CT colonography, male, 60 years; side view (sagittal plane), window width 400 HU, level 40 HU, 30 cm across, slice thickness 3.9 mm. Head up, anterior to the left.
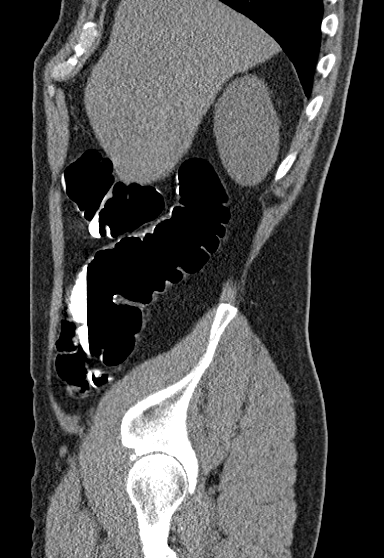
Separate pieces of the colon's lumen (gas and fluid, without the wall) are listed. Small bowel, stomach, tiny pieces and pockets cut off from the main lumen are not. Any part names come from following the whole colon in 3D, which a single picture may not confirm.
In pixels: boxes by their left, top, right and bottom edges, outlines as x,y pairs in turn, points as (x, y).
Position: prone (face down), as the fluid layers on the front side.
The plane lies 9 cm right of the midline. 2 separate pieces of colon lumen.
| Part | Place | Width | Content |
| --- | --- | --- | --- |
| transverse colon | outline (90,151,99,156,96,159,98,164,108,161,111,165,108,172,111,181,91,218,99,216,114,198,114,188,118,183,124,187,126,202,132,197,131,186,153,188,162,201,159,212,114,236,110,225,104,223,102,227,108,226,109,233,101,233,100,222,86,217,89,209,80,209,67,190,67,168) | 3.1 cm | gas, with bright residue at its wall |
| stretch from the ascending colon to the cecum | outline (193,159,207,163,221,187,225,198,219,204,227,210,226,220,218,222,223,232,213,233,213,251,198,246,206,259,197,269,175,265,178,279,165,277,147,301,111,295,114,305,137,309,140,322,132,348,107,363,104,346,87,351,80,341,83,325,70,308,72,291,91,257,112,252,125,239,144,243,175,209,188,207,176,189,183,184,182,166) | 4.3 cm | about 10% fluid, contrast-tagged, about 1100 HU, up to 17 mm deep, fluid at (l=70, t=264, r=91, b=351) |